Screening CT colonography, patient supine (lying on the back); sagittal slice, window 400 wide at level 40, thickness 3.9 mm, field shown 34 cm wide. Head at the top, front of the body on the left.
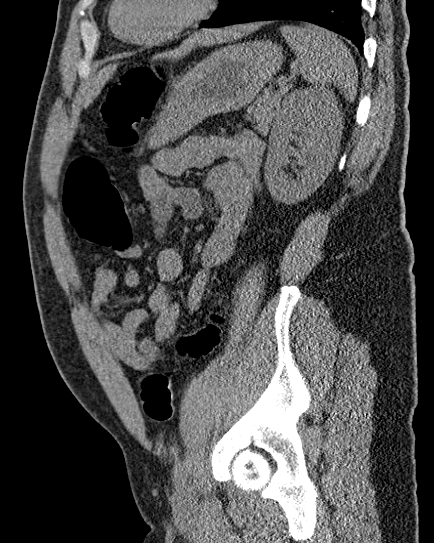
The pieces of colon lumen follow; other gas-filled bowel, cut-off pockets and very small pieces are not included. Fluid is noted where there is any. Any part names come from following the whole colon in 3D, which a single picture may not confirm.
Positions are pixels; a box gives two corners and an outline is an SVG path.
The plane lies 8 cm left of the midline. The open lumen of the colon shows in 4 places.
Transverse colon at x1=64 y1=159 x2=128 y2=246: 3.8 cm wide. Transverse colon near the splenic flexure at outline M134 70H148L160 87L148 113L141 114L127 127L134 134V141L119 144L110 140L108 130L120 128L105 120L102 109L108 101L110 91L115 87H122V79Z: 2.8 cm wide. Sigmoid colon at x1=142 y1=376 x2=170 y2=419: 1.7 cm wide. Junction of the sigmoid and descending colon at outline M206 330L212 331L216 335L217 340L214 344L212 343L210 348L205 352H199L197 356L193 353L192 355L189 352L186 345L187 340L193 338L194 336H197Z: 1.4 cm wide.